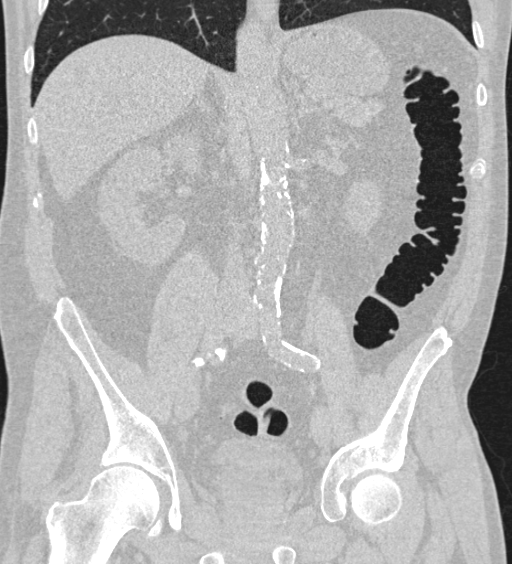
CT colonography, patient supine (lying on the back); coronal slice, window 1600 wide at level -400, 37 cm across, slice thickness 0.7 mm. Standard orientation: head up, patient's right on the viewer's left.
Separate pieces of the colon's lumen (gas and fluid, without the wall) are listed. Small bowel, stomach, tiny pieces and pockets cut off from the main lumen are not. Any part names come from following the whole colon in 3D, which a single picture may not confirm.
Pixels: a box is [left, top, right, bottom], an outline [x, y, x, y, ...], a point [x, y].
5 separate pieces of colon lumen.
1. Sigmoid colon, near the midline: [235, 412, 256, 435]; 1.3 cm wide; filled with gas.
2. Sigmoid colon, near the midline: [247, 382, 271, 406]; 1.5 cm wide; filled with gas.
3. Sigmoid colon, near the midline: [268, 409, 286, 435]; 1.2 cm wide; no fluid.
4. Sigmoid-descending junction, on the patient's left: [354, 297, 397, 348]; 2.4 cm wide; gas-filled, no fluid.
5. Descending colon, on the patient's left: outline [425, 72, 444, 78, 448, 84, 441, 93, 453, 91, 458, 98, 450, 106, 458, 108, 452, 122, 460, 126, 462, 180, 455, 186, 464, 187, 465, 195, 450, 199, 464, 205, 451, 213, 461, 221, 453, 225, 457, 241, 453, 252, 444, 254, 442, 271, 430, 271, 432, 282, 398, 305, 376, 289, 387, 266, 403, 244, 417, 246, 412, 241, 417, 234, 432, 245, 440, 242, 428, 233, 435, 226, 422, 229, 415, 221, 422, 210, 417, 202, 426, 198, 417, 191, 423, 148, 406, 107, 420, 97, 406, 97, 405, 91]; 2.9 cm wide; no fluid.